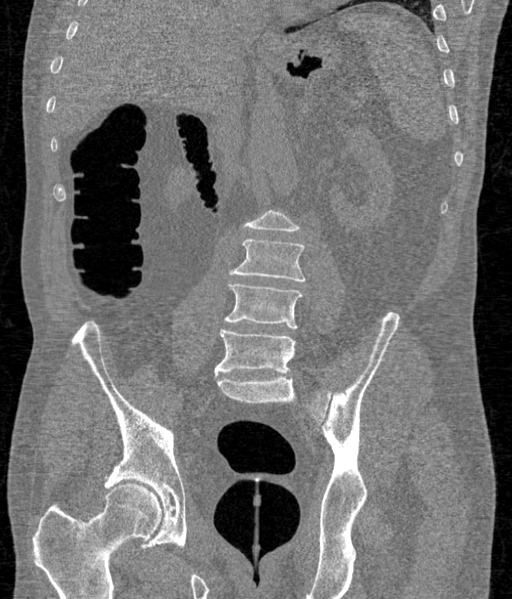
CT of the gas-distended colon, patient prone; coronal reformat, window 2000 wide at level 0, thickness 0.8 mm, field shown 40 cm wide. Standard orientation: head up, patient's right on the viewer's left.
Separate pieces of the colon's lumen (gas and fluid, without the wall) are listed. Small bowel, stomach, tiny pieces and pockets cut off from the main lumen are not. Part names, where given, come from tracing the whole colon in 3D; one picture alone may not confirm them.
Boxes give (left top right bottom), outlines (x y x y ...) and points (x y), in pixels.
Colon lumen: 4 pieces.
1. Ascending colon near the cecum, on the patient's right: (71 104 145 296); 4.0 cm wide; filled with gas.
2. Rectum, near the midline: outline (239 481 254 482 251 503 254 510 252 519 254 524 250 547 253 564 241 551 242 549 222 536 214 522 218 503 228 489); 2.9 cm wide; no fluid.
3. Upper rectum or lowest sigmoid colon, near the midline: (218 421 294 473); 3.9 cm wide; gas only.
4. Rectum near the sigmoid colon, near the midline: (259 481 299 559); 3.1 cm wide; gas only.